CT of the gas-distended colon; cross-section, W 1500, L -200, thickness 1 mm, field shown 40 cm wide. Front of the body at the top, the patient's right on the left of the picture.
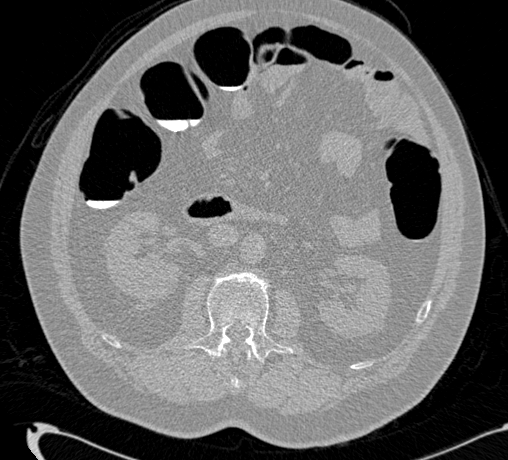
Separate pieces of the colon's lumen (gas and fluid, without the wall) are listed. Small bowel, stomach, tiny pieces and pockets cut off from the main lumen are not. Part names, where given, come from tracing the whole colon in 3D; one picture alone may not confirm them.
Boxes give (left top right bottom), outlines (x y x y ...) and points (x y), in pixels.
Patient supine: fluid settles along the posterior wall.
The slice lies about 8 cm above the iliac crests. 5 separate pieces of colon lumen.
Ascending colon, on the patient's right, at outline (108 109 121 120 131 117 124 111 138 117 158 138 160 156 154 170 141 181 136 171 130 170 127 179 132 188 125 189 118 202 101 208 87 203 79 184 96 125): 4.2 cm wide, 5% of it is fluid, tagged (1160 HU), up to 8 mm deep, fluid at (87 199 118 208). Transverse colon, on the patient's right, at (141 62 202 130): 3.6 cm wide, about 10% fluid, tagged (1230 HU), up to 10 mm deep, fluid at (158 118 199 130). Transverse colon, on the patient's right, at (193 75 207 97): 0.5 cm wide, no fluid. Transverse colon, near the midline, at (194 27 249 90): 3.9 cm wide, 5% of it is fluid, tagged bright, near 740 HU, up to 5 mm deep, fluid at (221 84 241 90). Descending colon, on the patient's left, at (386 139 440 238): 3.7 cm wide, gas only.